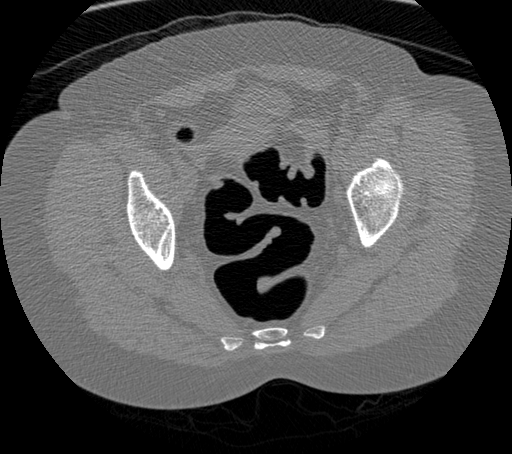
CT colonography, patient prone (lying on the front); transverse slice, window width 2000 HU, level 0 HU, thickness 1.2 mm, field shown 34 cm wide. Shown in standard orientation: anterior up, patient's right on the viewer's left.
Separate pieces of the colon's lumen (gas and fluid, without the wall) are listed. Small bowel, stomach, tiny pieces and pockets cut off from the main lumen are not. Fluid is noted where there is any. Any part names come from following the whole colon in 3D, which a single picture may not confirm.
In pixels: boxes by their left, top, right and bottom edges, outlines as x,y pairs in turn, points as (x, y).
Height: about 9 cm below the top of the iliac crests. 2 separate pieces of colon lumen.
1. Colonic loop, near the midline: outline (226,180,244,187,252,200,239,212,223,213,227,220,234,220,239,226,261,214,290,217,308,226,313,236,301,262,256,278,255,289,260,295,286,280,304,280,303,298,285,318,258,320,238,314,215,282,217,269,255,258,282,233,278,225,273,225,259,241,236,254,210,250,204,235,206,197); 2.5 cm wide.
2. Colonic loop, near the midline: outline (271,148,277,152,279,169,285,170,288,166,285,175,290,181,296,177,297,172,307,180,313,178,316,171,312,161,318,157,322,159,320,160,325,170,322,171,324,190,323,198,318,205,309,205,304,196,299,198,300,204,297,206,283,194,280,194,276,201,268,200,262,195,259,181,248,176,244,164,257,153,270,151); 1.9 cm wide.